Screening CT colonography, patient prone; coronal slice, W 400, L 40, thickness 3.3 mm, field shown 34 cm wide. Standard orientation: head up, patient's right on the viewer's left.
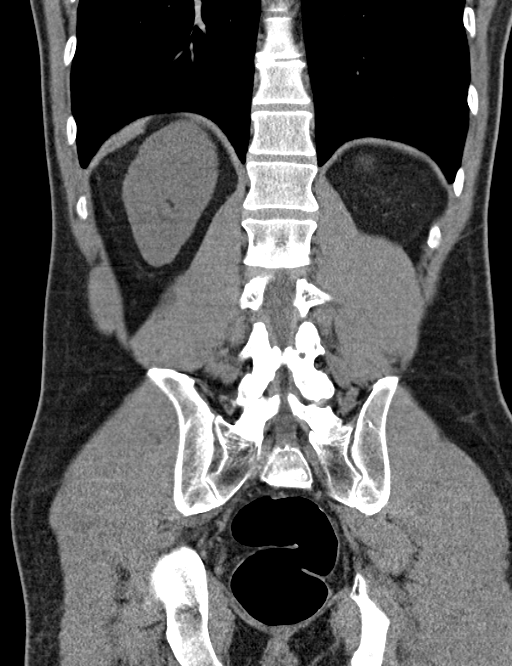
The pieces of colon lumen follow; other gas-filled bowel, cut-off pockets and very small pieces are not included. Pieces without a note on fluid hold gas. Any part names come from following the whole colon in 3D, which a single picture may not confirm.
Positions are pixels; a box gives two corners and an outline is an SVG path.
One piece of colon lumen.
1. Rectum near the sigmoid colon, near the midline: x1=232 y1=498 x2=336 y2=624; 4.3 cm wide.